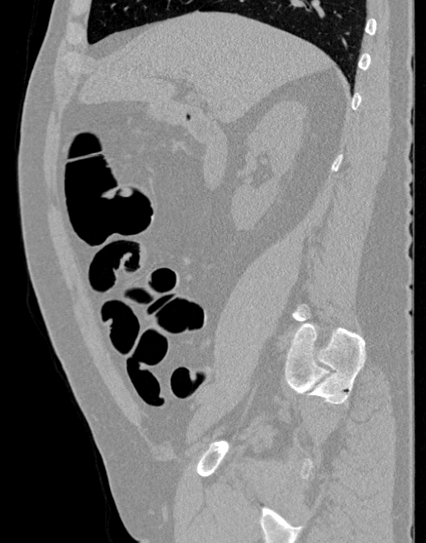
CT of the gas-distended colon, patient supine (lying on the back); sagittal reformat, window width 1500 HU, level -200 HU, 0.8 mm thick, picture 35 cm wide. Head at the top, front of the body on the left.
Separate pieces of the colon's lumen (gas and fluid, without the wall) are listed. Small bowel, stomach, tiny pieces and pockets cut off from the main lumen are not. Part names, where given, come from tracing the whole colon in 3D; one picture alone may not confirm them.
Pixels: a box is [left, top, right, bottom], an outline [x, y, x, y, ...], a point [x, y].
The plane lies 5 cm right of the midline. Colon lumen: 5 pieces.
| Part | Place | Width | Content |
| --- | --- | --- | --- |
| transverse colon | outline [98, 156, 102, 156, 116, 185, 99, 196, 108, 200, 116, 195, 127, 198, 135, 190, 148, 200, 152, 212, 142, 230, 131, 234, 112, 232, 101, 243, 91, 245, 79, 236, 71, 222, 65, 173, 68, 163] | 3.6 cm | gas only |
| transverse colon | [69, 134, 100, 157] | 1.7 cm | gas-filled, no fluid |
| cecum | [126, 290, 151, 302] | 0.9 cm | gas only |
| cecum | [148, 295, 172, 313] | 0.6 cm | gas only |
| cecum | [156, 298, 206, 332] | 2.5 cm | a trace of fluid |